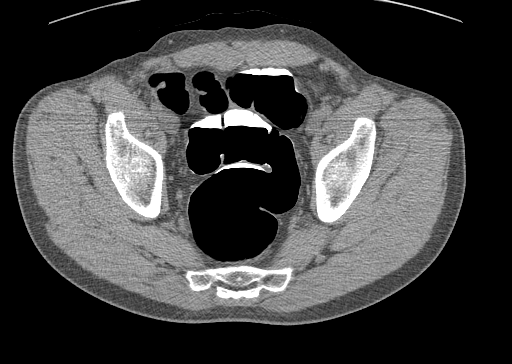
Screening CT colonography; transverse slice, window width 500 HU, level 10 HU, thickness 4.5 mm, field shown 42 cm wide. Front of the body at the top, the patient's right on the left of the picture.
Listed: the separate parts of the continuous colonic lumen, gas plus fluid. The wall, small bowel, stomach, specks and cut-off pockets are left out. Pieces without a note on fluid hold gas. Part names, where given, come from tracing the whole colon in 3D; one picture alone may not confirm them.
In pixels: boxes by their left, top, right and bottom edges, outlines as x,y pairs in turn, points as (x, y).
Patient prone (lying on the front): fluid settles along the anterior wall.
The slice lies about 12 cm below the iliac crests. 2 separate pieces of colon lumen.
Sigmoid colon near the rectum, across the midline, at (l=187, t=109, r=299, b=259): 5.6 cm wide, fluid fills about 10%, tagged (850 HU), up to 19 mm deep, fluid at (l=191, t=109, r=268, b=131) and (l=224, t=164, r=255, b=169). Sigmoid colon, near the midline, at outline (265,69,288,71,291,74,293,90,303,98,288,128,278,125,263,110,257,109,254,96,246,107,231,97,232,83,242,71): 3.2 cm wide, 10% of it is fluid, tagged bright, near 1030 HU, up to 7 mm deep, fluid at (l=241, t=69, r=291, b=76).